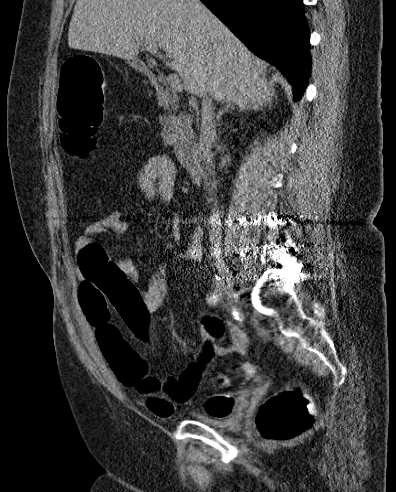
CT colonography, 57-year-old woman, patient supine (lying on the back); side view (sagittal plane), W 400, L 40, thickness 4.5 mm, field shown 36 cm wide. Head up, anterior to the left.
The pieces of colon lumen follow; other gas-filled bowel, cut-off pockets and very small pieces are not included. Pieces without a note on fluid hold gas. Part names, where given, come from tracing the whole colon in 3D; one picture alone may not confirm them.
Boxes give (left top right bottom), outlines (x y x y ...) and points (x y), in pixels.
The plane lies 3 cm right of the midline. 3 separate pieces of colon lumen.
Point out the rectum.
(258 393 311 437), 3.7 cm wide, gas, with bright residue at its wall.
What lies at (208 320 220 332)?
Sigmoid colon, 0.9 cm wide.
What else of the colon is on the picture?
Transverse colon, outline (77 56 90 58 101 76 99 89 102 100 98 104 102 108 101 119 99 124 88 126 94 129 93 134 86 138 92 144 82 152 72 151 64 145 63 137 69 137 72 133 60 127 60 120 66 118 58 109 61 77 47 76 60 73 63 65), 3.8 cm wide, under 5% fluid, up to 13 mm deep, fluid at (47 73 60 76).